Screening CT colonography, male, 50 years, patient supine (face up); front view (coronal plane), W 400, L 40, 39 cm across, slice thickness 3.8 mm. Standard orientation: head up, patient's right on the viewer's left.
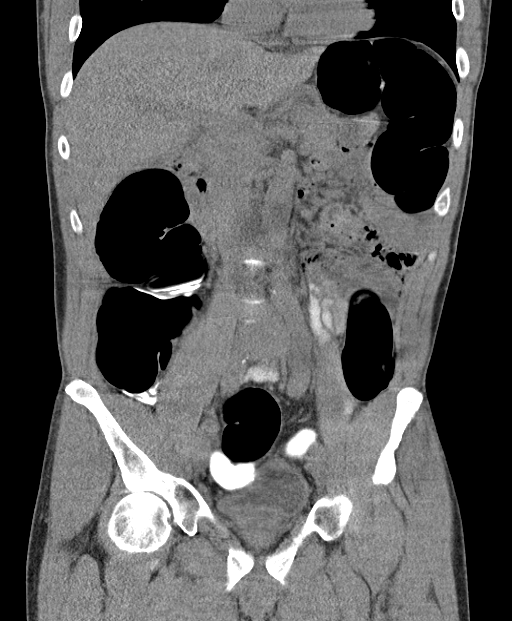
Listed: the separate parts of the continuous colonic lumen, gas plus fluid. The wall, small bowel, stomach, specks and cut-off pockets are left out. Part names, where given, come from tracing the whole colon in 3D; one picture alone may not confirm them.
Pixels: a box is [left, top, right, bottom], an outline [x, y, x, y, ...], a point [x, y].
The open lumen of the colon shows in 9 places.
Ascending colon near the hepatic flexure, on the patient's right, at [96, 170, 205, 292]: 4.6 cm wide, gas-filled; some tagged residue lies along the wall. Cecum near the ascending colon, on the patient's right, at outline [128, 288, 163, 301, 183, 298, 189, 293, 188, 298, 196, 301, 187, 304, 182, 322, 166, 340, 170, 349, 162, 368, 162, 351, 156, 351, 156, 372, 150, 385, 140, 391, 129, 390, 129, 381, 123, 376, 118, 378, 120, 386, 112, 383, 98, 360, 101, 307, 117, 303, 121, 325, 136, 317, 133, 302, 124, 292]: 4.0 cm wide, gas, with bright residue at its wall. Sigmoid colon, near the midline, at [211, 455, 251, 488]: 1.8 cm wide, fluid-filled, almost no gas, tagged bright, near 820 HU. Sigmoid colon near the rectum, near the midline, at [224, 389, 279, 458]: 3.0 cm wide, gas-filled, no fluid. Sigmoid colon, on the patient's left, at [293, 433, 311, 450]: 0.8 cm wide, filled with fluid, tagged (650 HU). Transverse colon, on the patient's left, at [318, 44, 369, 103]: 3.5 cm wide, gas only. Transverse colon, on the patient's left, at outline [371, 88, 377, 90, 377, 96, 371, 105, 356, 112, 350, 112, 343, 109, 344, 105, 364, 95]: 1.0 cm wide, no fluid. Sigmoid colon near the descending colon, on the patient's left, at [343, 302, 391, 398]: 3.4 cm wide, gas-filled, no fluid. Descending colon running into the splenic flexure, on the patient's left, at [372, 40, 454, 210]: 4.5 cm wide, gas-filled; some tagged residue lies along the wall.